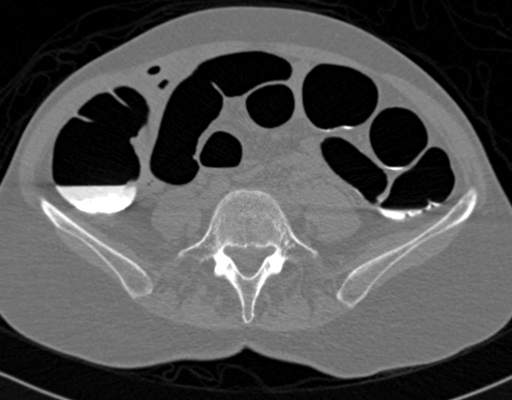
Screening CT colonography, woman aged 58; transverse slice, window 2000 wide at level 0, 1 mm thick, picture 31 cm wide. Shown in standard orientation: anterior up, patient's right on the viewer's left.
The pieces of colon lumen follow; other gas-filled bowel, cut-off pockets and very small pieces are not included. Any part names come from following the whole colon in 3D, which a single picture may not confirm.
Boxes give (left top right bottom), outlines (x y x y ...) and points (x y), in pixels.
Patient supine (face up): fluid settles along the back wall.
The slice lies about 2 cm below the iliac crests. Colon lumen: 5 pieces.
Loop of colon, on the patient's right, at (53 87 147 214): 4.8 cm wide, about 20% fluid, contrast-tagged, about 1180 HU, up to 20 mm deep, fluid at (56 182 131 214). Loop of colon, on the patient's left, at (303 64 377 131): 3.6 cm wide, filled with gas. Loop of colon, on the patient's left, at outline (329 138 340 138 349 143 385 175 385 186 375 196 374 201 366 198 357 187 331 167 321 146): 1.9 cm wide, no fluid. Loop of colon, on the patient's left, at (370 108 426 168): 3.3 cm wide, gas only. Loop of colon, on the patient's left, at outline (431 148 440 149 447 157 453 176 449 193 439 205 424 209 416 215 406 215 403 219 384 215 378 208 388 198 395 180 411 170): 2.6 cm wide, fluid fills about 20%, contrast-tagged, about 740 HU, fluid at (378 198 440 219).